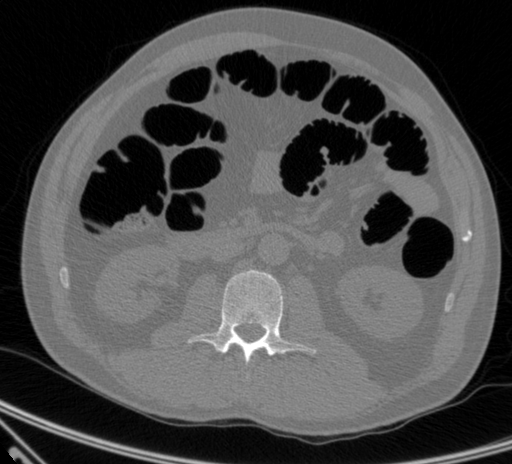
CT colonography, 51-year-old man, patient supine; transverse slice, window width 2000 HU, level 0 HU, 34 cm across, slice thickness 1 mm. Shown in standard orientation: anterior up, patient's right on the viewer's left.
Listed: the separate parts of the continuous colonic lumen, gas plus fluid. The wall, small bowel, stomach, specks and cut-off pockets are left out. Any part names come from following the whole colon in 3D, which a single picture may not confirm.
In pixels: boxes by their left, top, right and bottom edges, outlines as x,y pairs in turn, points as (x, y).
The slice lies about 8 cm above the iliac crests. 2 separate pieces of colon lumen.
1. Ascending colon near the hepatic flexure, on the patient's right: (l=80, t=136, r=165, b=225); 3.3 cm wide; filled with gas.
2. Descending colon, on the patient's left: (l=403, t=218, r=452, b=276); 2.9 cm wide; gas only.